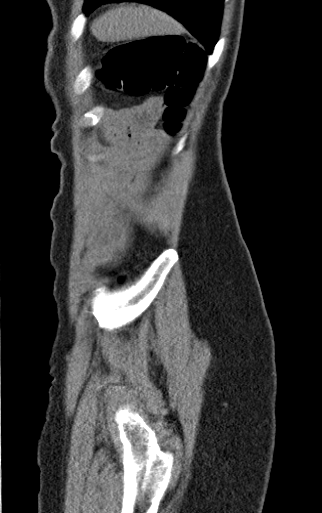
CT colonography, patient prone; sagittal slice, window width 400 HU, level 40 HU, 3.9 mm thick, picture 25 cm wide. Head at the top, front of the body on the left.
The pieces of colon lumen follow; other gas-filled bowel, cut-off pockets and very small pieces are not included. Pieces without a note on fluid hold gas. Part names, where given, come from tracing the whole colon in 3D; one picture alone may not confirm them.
In pixels: boxes by their left, top, right and bottom edges, outlines as x,y pairs in turn, points as (x, y).
The plane lies 11 cm left of the midline. The open lumen of the colon shows in 3 places.
1. Splenic flexure: (l=99, t=37, r=204, b=94); 3.7 cm wide.
2. Descending colon near the splenic flexure: (l=166, t=87, r=192, b=104); 1.2 cm wide.
3. Descending colon near the splenic flexure: (l=166, t=109, r=182, b=120); 0.9 cm wide.